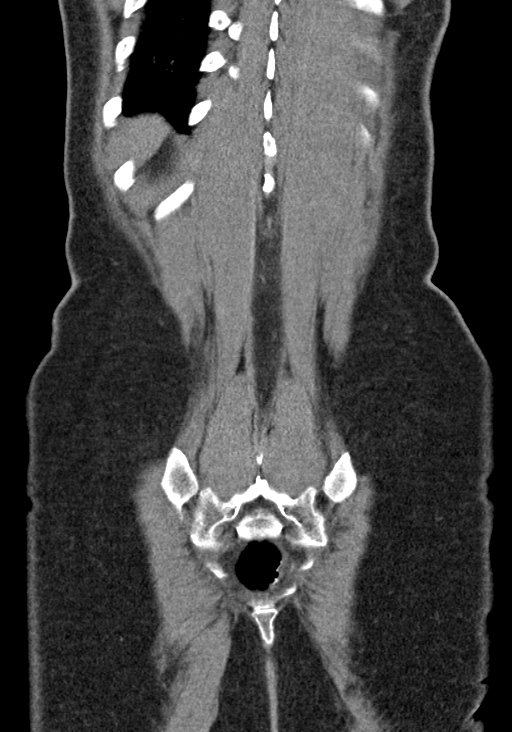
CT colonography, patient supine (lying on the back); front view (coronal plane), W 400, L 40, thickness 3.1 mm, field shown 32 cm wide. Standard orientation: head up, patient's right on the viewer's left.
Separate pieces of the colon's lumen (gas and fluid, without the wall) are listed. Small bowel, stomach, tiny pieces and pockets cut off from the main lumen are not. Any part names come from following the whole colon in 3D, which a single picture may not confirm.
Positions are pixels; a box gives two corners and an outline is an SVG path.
Colon lumen: one piece.
Rectosigmoid region, near the midline, at outline M264 546H266L276 558V563L270 572V577H264L261 583L252 579L248 580L243 571L245 559L246 557H251L252 553L258 552Z: 1.6 cm wide, gas only.